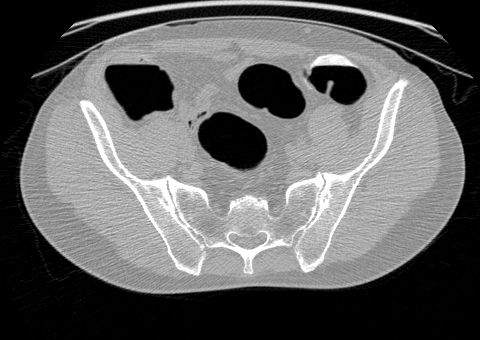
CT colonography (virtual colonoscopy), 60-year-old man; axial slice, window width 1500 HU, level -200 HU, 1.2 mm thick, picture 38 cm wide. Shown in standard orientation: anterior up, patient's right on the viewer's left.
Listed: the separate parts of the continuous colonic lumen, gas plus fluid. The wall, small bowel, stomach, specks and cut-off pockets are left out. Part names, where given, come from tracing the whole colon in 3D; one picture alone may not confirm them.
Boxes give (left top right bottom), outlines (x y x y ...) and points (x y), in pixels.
The fluid lies against the front wall of the bowel, so the patient is prone (face down).
Level: about 7 cm below the top of the iliac crests. The open lumen of the colon shows in 4 places.
1. Cecum, on the patient's right: (105 49 172 119); 3.9 cm wide; about 20% fluid, not tagged, about 70 HU, up to 14 mm deep, fluid at (105 49 149 66).
2. Rectosigmoid region, near the midline: (199 113 266 168); 3.6 cm wide; filled with gas.
3. Sigmoid colon, near the midline: (238 64 304 117); 3.3 cm wide; gas-filled, no fluid.
4. Sigmoid colon, on the patient's left: (309 55 365 103); 2.3 cm wide; fluid fills about 20%, contrast-tagged, about 500 HU, up to 11 mm deep, fluid at (311 55 355 68).